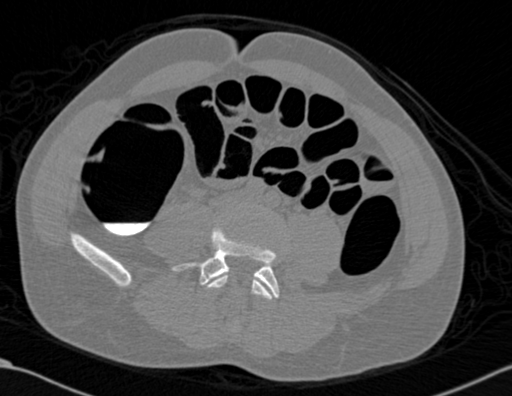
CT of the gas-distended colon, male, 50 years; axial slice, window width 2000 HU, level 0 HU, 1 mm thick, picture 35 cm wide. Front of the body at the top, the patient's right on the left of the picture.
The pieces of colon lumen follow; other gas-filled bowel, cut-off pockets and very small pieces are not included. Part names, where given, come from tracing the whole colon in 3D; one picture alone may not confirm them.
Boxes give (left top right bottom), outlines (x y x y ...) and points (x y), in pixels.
The fluid lies against the back wall of the bowel, so the patient is supine (face up).
Level: about 1 cm below the iliac crests. 2 separate pieces of colon lumen.
1. Ascending colon near the cecum, on the patient's right: (82 104 183 234); 5.0 cm wide; about 5% fluid, tagged bright, near 1460 HU, up to 9 mm deep, fluid at (103 221 148 234).
2. Descending colon near the sigmoid colon, on the patient's left: (341 196 399 279); 3.2 cm wide; almost all gas.